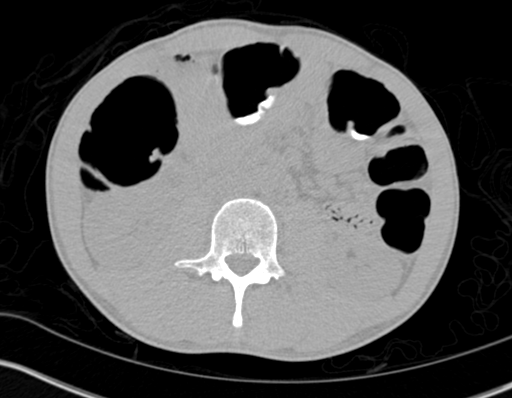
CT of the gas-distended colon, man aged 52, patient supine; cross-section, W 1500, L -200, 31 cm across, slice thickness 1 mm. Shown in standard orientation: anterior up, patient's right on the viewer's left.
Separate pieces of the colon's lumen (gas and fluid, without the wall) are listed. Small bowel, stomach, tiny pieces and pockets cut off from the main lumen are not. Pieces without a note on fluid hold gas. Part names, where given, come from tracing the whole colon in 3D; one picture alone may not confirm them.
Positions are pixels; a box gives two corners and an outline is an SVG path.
The slice lies about 5 cm above the top of the iliac crests. 6 separate pieces of colon lumen.
1. Ascending colon, on the patient's right: x1=79 y1=77 x2=177 y2=185; 4.4 cm wide.
2. Ascending colon, on the patient's right: x1=81 y1=170 x2=107 y2=189; 0.7 cm wide.
3. Transverse colon, near the midline: outline M256 43L276 45L280 55L286 49L297 60L298 68L289 80L268 86L263 93L265 98L256 104L258 118L242 123L235 120L228 105L223 86L224 56L229 51Z; 3.0 cm wide; 5% of it is fluid, tagged bright, near 900 HU, up to 8 mm deep, fluid at x1=235 y1=111 x2=259 y2=123.
4. Transverse colon, on the patient's left: x1=328 y1=70 x2=399 y2=134; 2.8 cm wide; gas, with bright residue at its wall.
5. Transverse colon, on the patient's left: x1=369 y1=146 x2=426 y2=184; 1.9 cm wide.
6. Descending colon, on the patient's left: x1=377 y1=189 x2=429 y2=252; 2.5 cm wide.
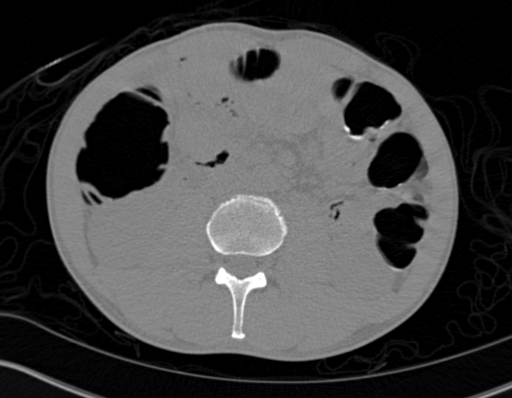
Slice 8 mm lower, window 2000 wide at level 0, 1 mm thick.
The open lumen of the colon shows in 6 places.
1. Ascending colon, on the patient's right: x1=77 y1=93 x2=167 y2=197; 4.5 cm wide.
2. Transverse colon, near the midline: x1=239 y1=49 x2=277 y2=79; 1.2 cm wide.
3. Transverse colon, on the patient's left: x1=336 y1=79 x2=350 y2=96; 0.7 cm wide.
4. Transverse colon, on the patient's left: outline M365 82L378 86L389 93L399 106L400 112L393 118H387L378 126L367 125L361 133H352L345 120V110L361 84Z; 2.4 cm wide; gas-filled; some tagged residue lies along the wall.
5. Transverse colon, on the patient's left: x1=369 y1=133 x2=421 y2=187; 2.5 cm wide.
6. Descending colon, on the patient's left: outline M401 204L420 206L424 209L426 216L423 218L413 216L414 222L422 229V233L416 241L404 244L408 249H414V254L406 265L398 267L390 261L379 245L382 235L375 224V217L380 211L396 209Z; 2.2 cm wide.
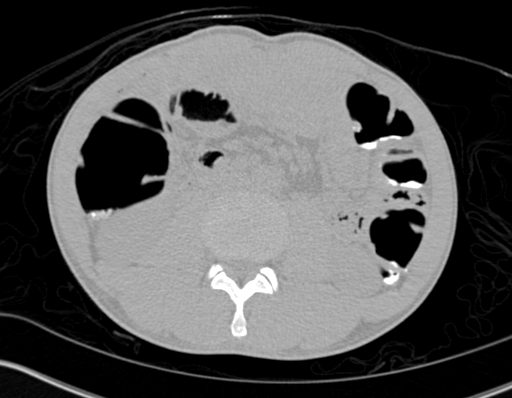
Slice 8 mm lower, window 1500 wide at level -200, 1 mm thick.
Colon lumen: 5 pieces.
1. Ascending colon, on the patient's right: x1=76 y1=117 x2=167 y2=210; 4.0 cm wide.
2. Ascending colon, on the patient's right: outline M129 99L143 101L152 107L157 114L161 128L151 126L138 119L124 115L114 110L120 103Z; 1.2 cm wide.
3. Transverse colon, on the patient's left: outline M358 83L372 87L377 95L387 98L388 109L385 116L387 125L392 122L397 110L406 115L412 131L402 135L401 138L379 141L371 148L361 146L355 133L363 129L362 124L351 115L347 105L348 93Z; 2.0 cm wide; about 10% fluid, contrast-tagged, about 620 HU, fluid at x1=360 y1=135 x2=395 y2=148.
4. Descending colon, on the patient's left: x1=370 y1=209 x2=423 y2=266; 2.4 cm wide.
5. Transverse colon, on the patient's left: x1=383 y1=159 x2=425 y2=187; 1.6 cm wide; about 20% fluid, contrast-tagged, about 770 HU, up to 7 mm deep, fluid at x1=388 y1=177 x2=421 y2=187.